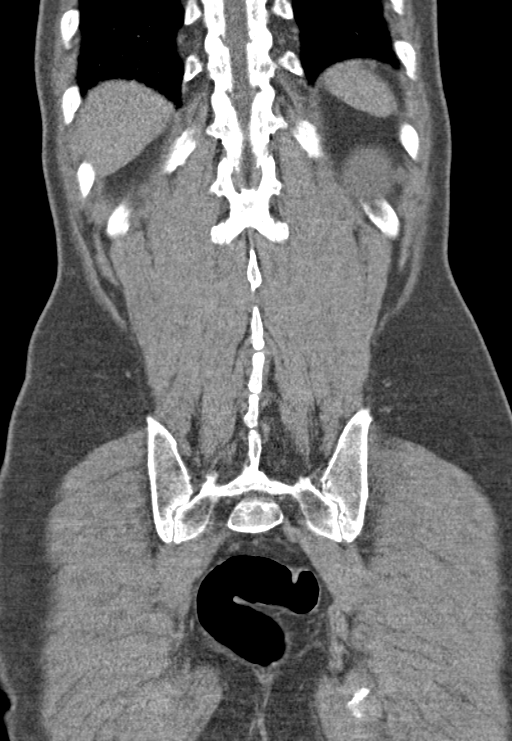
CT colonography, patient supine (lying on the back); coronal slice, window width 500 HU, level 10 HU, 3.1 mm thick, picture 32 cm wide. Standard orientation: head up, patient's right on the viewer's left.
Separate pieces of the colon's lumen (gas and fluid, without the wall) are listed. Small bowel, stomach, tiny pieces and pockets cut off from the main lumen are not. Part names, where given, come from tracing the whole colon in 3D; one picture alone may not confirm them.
Positions are pixels; a box gives two corners and an outline is an SVG path.
Colon lumen: one piece.
1. Loop of colon, across the midline: outline M241 556L282 566L288 571L291 586L299 582L303 573H309L317 588L315 603L303 612L285 603L250 600L240 594L231 596L234 605L249 609L277 628L280 650L264 663L255 662L218 639L200 619L198 598L202 584L216 568Z; 2.6 cm wide; gas-filled, no fluid.